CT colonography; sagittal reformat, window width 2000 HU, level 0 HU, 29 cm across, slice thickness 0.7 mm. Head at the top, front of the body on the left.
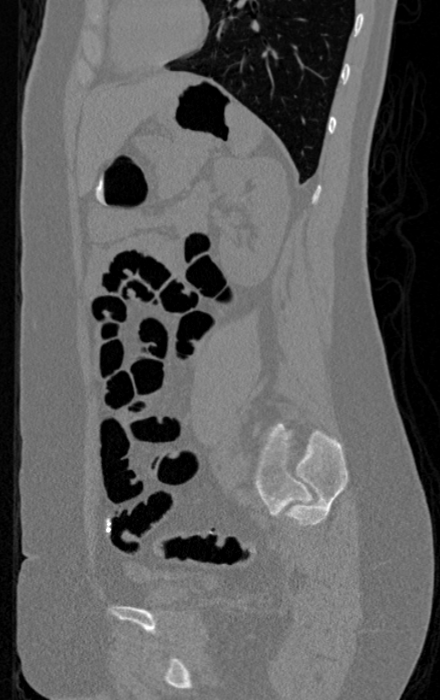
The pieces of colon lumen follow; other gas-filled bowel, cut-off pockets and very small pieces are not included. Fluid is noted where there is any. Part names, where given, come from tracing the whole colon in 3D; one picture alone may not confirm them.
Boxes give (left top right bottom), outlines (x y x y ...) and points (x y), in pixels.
The fluid lies against the front wall of the bowel, so the patient is prone (lying on the front).
The plane lies 5 cm left of the midline. 2 separate pieces of colon lumen.
Transverse colon at (96 157 146 205): 2.8 cm wide, 10% of it is fluid, contrast-tagged, about 480 HU, up to 7 mm deep, fluid at (96 175 106 203). Sigmoid colon at outline (209 535 215 536 213 544 221 549 228 537 233 537 238 543 241 552 247 554 247 556 245 557 246 555 243 554 242 557 230 564 187 556 183 559 177 556 166 557 165 543 177 537 186 540 193 536 199 536 204 540): 1.4 cm wide.